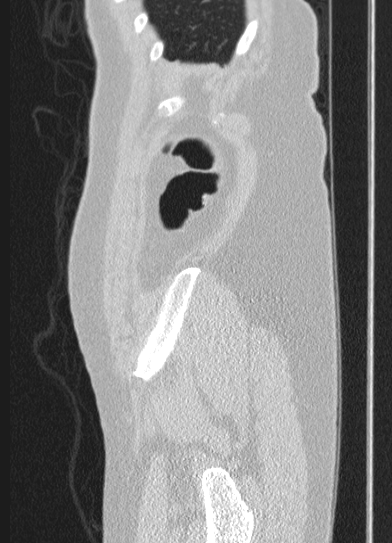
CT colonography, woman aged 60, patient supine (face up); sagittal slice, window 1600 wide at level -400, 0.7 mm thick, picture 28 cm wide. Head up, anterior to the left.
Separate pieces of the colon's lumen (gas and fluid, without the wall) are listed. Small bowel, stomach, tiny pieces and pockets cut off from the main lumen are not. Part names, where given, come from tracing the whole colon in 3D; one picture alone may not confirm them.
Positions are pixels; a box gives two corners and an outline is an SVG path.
The plane lies 12 cm left of the midline. 2 separate pieces of colon lumen.
1. Descending colon: outline M189 172L216 175L215 190L211 193L203 191L200 196L201 206L195 210L188 207L187 214L178 227H166L160 212L161 196L171 180Z; 2.3 cm wide; gas only.
2. Descending colon: outline M190 140L200 142L201 147L205 148L208 151L212 159L211 165L209 167L203 169L202 167L191 166L186 162L182 154H173V151L178 143Z; 1.5 cm wide; gas only.